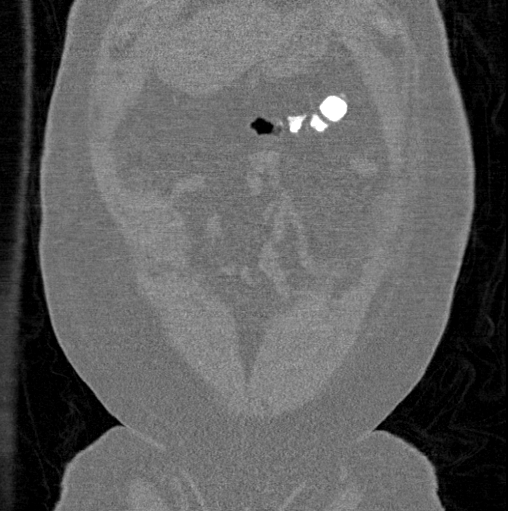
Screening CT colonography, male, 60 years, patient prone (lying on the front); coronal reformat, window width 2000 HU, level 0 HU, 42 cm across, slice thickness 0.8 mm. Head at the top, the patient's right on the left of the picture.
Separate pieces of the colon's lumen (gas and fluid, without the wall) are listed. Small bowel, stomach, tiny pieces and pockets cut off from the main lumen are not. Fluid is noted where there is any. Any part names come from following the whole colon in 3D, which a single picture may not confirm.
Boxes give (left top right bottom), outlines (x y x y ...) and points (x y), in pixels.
3 separate pieces of colon lumen.
Transverse colon, near the midline, at (252 119 272 133): 0.9 cm wide. Transverse colon, on the patient's left, at outline (290 116 304 116 305 118 302 120 299 129 296 132 288 130 277 131 275 123 282 123 284 125 289 121 288 118): 1.1 cm wide, 80% of it is fluid, tagged (1070 HU), fluid at (279 116 305 131). Transverse colon, on the patient's left, at outline (330 96 340 97 345 101 345 113 337 121 332 121 325 118 324 120 326 126 323 129 318 130 310 125 310 119 314 118 316 115 320 116 323 119 325 118 319 106 324 99): 1.9 cm wide, filled with fluid, tagged bright, near 1590 HU.